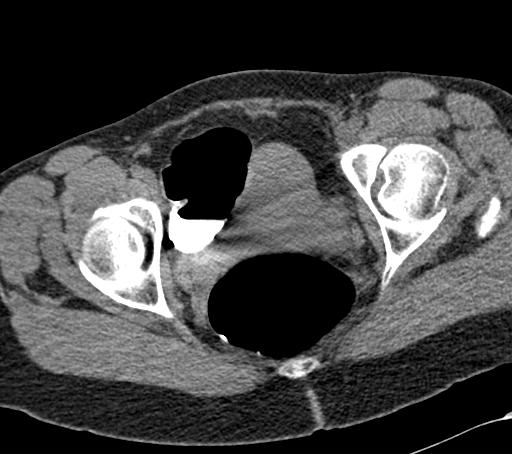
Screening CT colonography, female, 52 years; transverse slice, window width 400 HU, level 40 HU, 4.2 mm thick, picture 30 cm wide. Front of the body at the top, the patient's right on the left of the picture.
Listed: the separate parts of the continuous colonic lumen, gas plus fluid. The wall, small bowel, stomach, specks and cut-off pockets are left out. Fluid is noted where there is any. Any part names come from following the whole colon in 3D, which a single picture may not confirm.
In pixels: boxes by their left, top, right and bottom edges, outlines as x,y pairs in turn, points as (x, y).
Patient supine (face up): fluid settles along the back wall.
Height: about 13 cm below the top of the iliac crests. Colon lumen: 2 pieces.
| Part | Side | Place | Width | Content |
| --- | --- | --- | --- | --- |
| colon | on the patient's right | (l=165, t=130, r=249, b=252) | 3.6 cm | about 20% fluid, tagged bright, near 1310 HU, up to 23 mm deep, fluid at (l=172, t=213, r=225, b=252) |
| rectum | across the midline | (l=209, t=259, r=350, b=353) | 5.5 cm | gas |